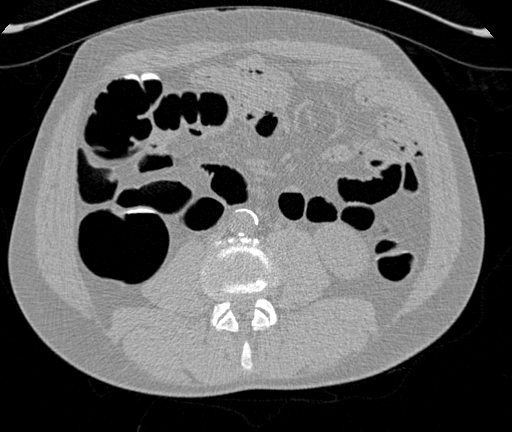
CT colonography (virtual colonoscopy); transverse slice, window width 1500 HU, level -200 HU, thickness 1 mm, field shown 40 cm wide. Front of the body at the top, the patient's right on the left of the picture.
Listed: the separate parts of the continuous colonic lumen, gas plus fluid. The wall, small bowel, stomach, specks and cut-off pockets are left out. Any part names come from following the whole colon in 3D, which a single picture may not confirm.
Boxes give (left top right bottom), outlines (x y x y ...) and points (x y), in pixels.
Patient prone (lying on the front): fluid settles along the front wall.
Level: about 3 cm above the top of the iliac crests. The open lumen of the colon shows in 5 places.
Ascending colon near the right colic (hepatic) flexure, on the patient's right, at (79 210 168 283): 4.8 cm wide, gas-filled; some tagged residue lies along the wall. Transverse colon, on the patient's right, at outline (146 74 154 75 161 86 160 93 148 108 135 116 138 120 149 120 148 135 141 139 130 135 128 140 132 144 127 146 126 154 122 156 107 158 98 154 96 151 109 150 102 145 90 145 85 138 89 118 97 114 96 99 101 93 108 93 107 87 113 81 124 80 128 75): 3.2 cm wide, fluid fills about 5%, tagged (730 HU), up to 6 mm deep, fluid at (125 74 156 81). Sigmoid colon, on the patient's right, at (154 92 226 129): 2.1 cm wide, filled with gas. Descending colon, on the patient's left, at (376 241 394 252): 0.8 cm wide, gas-filled, no fluid. Descending colon, on the patient's left, at (378 254 411 280): 1.8 cm wide, gas-filled, no fluid.
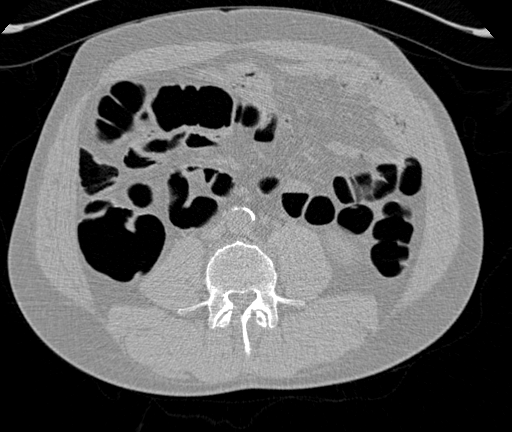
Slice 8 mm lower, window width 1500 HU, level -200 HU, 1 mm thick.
Colon lumen: 7 pieces.
Ascending colon, on the patient's right, at (78 207 164 281): 3.9 cm wide, no fluid. Ascending colon, on the patient's right, at (86 201 106 212): 0.7 cm wide, gas-filled, no fluid. Transverse colon, on the patient's right, at outline (126 81 139 88 140 86 139 89 143 90 141 91 143 93 141 104 131 114 131 122 125 130 121 130 119 136 105 138 106 135 101 132 97 120 114 127 117 126 100 115 98 108 100 102 108 96 122 107 122 103 112 94 111 90 116 84): 1.7 cm wide, gas-filled, no fluid. Ascending colon, on the patient's right, at (129 184 150 206): 1.5 cm wide, no fluid. Sigmoid colon, on the patient's right, at (152 86 232 130): 3.1 cm wide, filled with gas. Sigmoid colon, near the midline, at (242 107 256 125): 1.1 cm wide, gas-filled, no fluid. Descending colon, on the patient's left, at outline (390 202 399 206 404 213 401 215 402 219 411 225 412 230 407 242 398 238 395 240 398 246 407 248 407 255 398 258 399 271 395 275 387 276 374 264 371 251 381 240 374 236 374 227 377 222 390 216 384 211 385 206): 2.1 cm wide, filled with gas.
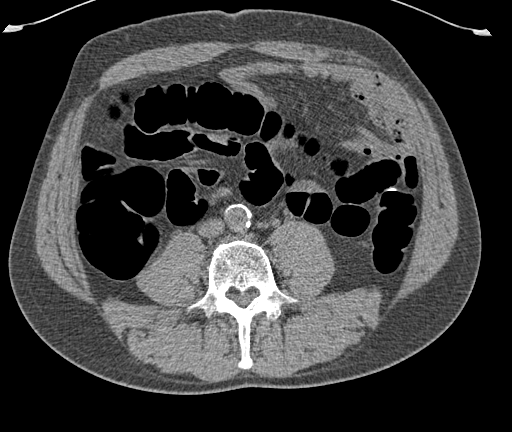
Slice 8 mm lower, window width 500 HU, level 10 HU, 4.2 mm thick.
The open lumen of the colon shows in 4 places.
Ascending colon, on the patient's right, at outline (138 168 154 172 161 180 163 195 158 209 144 214 122 197 116 200 128 214 141 219 133 238 144 251 147 231 154 231 155 239 136 273 116 278 85 255 80 240 92 238 96 225 80 227 77 216 81 207 94 204 100 197 82 199 93 183 117 179): 3.6 cm wide, no fluid. Sigmoid colon, on the patient's right, at (135 83 262 133): 3.2 cm wide, gas only. Sigmoid colon, near the midline, at (262 113 279 137): 1.1 cm wide, gas only. Descending colon, on the patient's left, at outline (387 192 396 192 409 197 408 205 414 209 415 213 412 220 405 225 410 233 406 243 398 249 400 256 395 266 388 271 382 271 375 263 376 246 373 235 380 223 380 215 388 210 388 206 381 203): 2.5 cm wide, filled with gas.